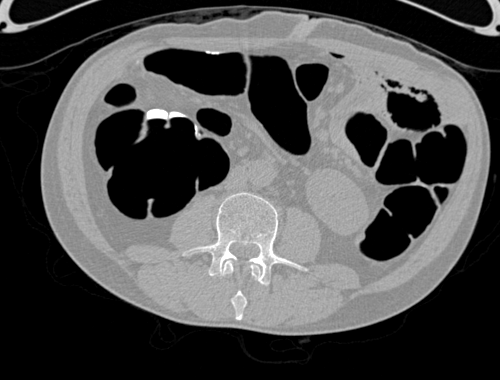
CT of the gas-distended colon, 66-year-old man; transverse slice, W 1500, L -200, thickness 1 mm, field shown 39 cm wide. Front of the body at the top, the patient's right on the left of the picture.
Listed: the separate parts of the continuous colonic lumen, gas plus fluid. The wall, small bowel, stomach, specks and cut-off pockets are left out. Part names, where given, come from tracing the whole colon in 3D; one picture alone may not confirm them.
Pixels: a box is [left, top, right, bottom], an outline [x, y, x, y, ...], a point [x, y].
Position: prone (face down), as the fluid layers on the anterior side.
The slice lies about 4 cm above the iliac crests. 6 separate pieces of colon lumen.
Colonic loop, on the patient's right, at [95, 109, 228, 218]: 5.2 cm wide, under 5% fluid, tagged bright, near 1430 HU, up to 9 mm deep, fluid at [147, 109, 183, 120]. Colonic loop, on the patient's right, at [105, 84, 135, 105]: 1.6 cm wide, gas only. Colonic loop, on the patient's right, at [144, 49, 245, 94]: 3.1 cm wide, gas-filled; some tagged residue lies along the wall. Colonic loop, on the patient's left, at [249, 56, 310, 154]: 3.8 cm wide, no fluid. Colonic loop, on the patient's left, at outline [408, 186, 419, 186, 428, 191, 435, 205, 430, 221, 417, 236, 407, 234, 409, 242, 398, 254, 386, 259, 366, 255, 361, 250, 361, 243, 366, 238, 367, 228, 381, 209, 390, 217, 393, 215, 384, 204, 386, 197]: 3.3 cm wide, no fluid. Colonic loop, on the patient's left, at [434, 187, 447, 202]: 0.8 cm wide, no fluid.